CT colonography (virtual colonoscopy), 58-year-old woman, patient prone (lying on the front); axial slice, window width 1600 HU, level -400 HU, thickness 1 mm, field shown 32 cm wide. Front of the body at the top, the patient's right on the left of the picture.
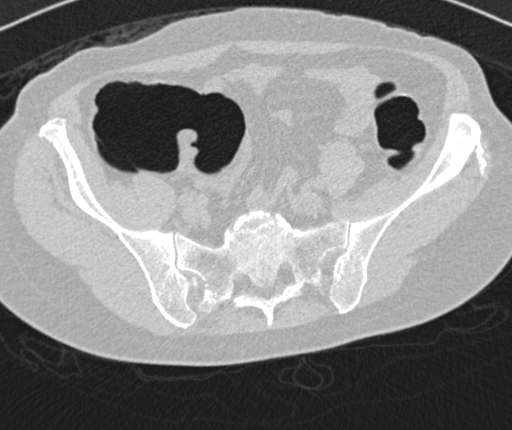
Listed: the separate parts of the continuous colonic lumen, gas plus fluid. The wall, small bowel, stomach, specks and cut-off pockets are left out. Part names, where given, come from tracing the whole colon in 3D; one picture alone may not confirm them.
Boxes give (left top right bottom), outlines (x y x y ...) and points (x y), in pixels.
Height: about 5 cm below the iliac crests. The open lumen of the colon shows in 3 places.
1. Cecum near the ascending colon, on the patient's right: (94 82 244 172); 5.0 cm wide; no fluid.
2. Sigmoid colon, on the patient's left: (375 97 424 167); 2.6 cm wide; no fluid.
3. Sigmoid colon, on the patient's left: (376 83 393 96); 0.6 cm wide; filled with gas.
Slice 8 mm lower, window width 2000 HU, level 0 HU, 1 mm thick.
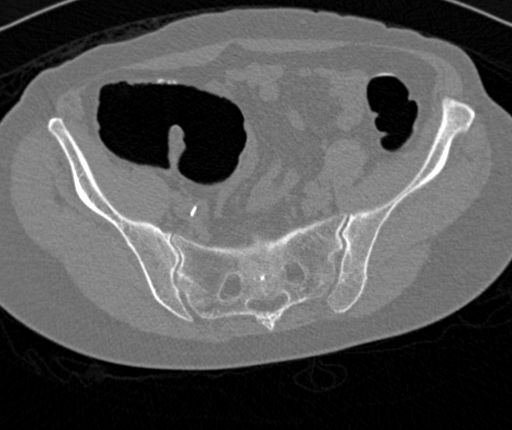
2 separate pieces of colon lumen.
1. Cecum near the ascending colon, on the patient's right: (98 79 245 182); 4.3 cm wide; a little fluid, contrast-tagged, about 230 HU, up to 4 mm deep, fluid at (156 79 176 85).
2. Sigmoid colon, on the patient's left: (367 77 416 149); 2.4 cm wide; gas only.
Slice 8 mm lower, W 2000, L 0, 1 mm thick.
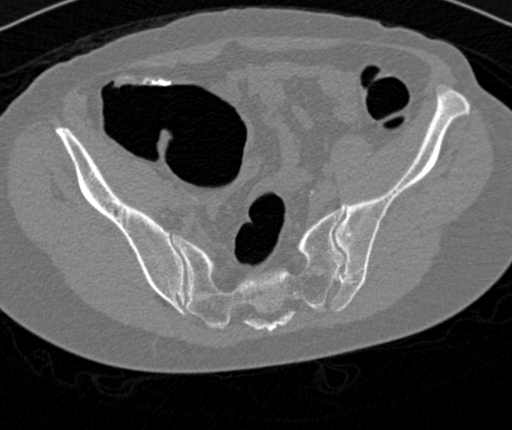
The open lumen of the colon shows in 3 places.
1. Cecum near the ascending colon, on the patient's right: (102 79 245 185); 4.5 cm wide; a little fluid, tagged bright, near 620 HU, up to 5 mm deep, fluid at (133 79 173 86).
2. Sigmoid colon, near the midline: (235 194 283 263); 2.3 cm wide; gas only.
3. Sigmoid colon, on the patient's left: outline (368 67 377 68 377 71 369 81 371 83 385 78 394 78 404 85 408 98 401 108 379 118 372 116 367 105 368 91 371 84 369 83 365 86 362 83 362 74); 2.2 cm wide; gas-filled, no fluid.